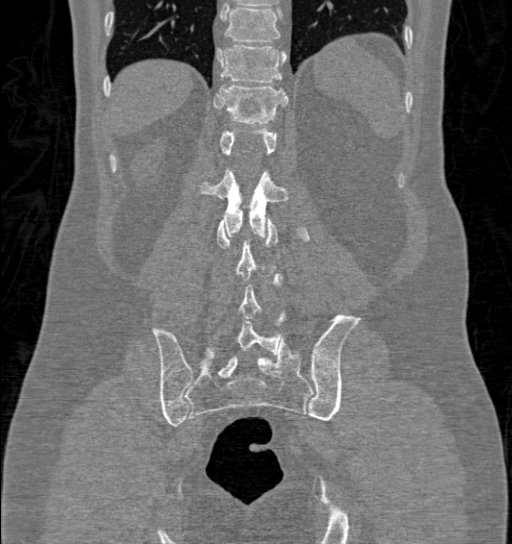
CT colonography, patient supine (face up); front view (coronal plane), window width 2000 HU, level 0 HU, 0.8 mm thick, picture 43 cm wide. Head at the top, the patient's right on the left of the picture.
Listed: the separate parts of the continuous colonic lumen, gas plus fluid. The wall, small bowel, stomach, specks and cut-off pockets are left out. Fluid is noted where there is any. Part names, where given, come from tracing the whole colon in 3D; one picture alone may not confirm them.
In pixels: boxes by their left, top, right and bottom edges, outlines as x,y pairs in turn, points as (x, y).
One piece of colon lumen.
1. Rectum near the sigmoid colon, near the midline: outline (255,417,267,422,271,435,265,443,251,442,248,450,252,453,270,450,282,476,274,486,247,504,213,481,206,468,219,434,236,420); 3.9 cm wide.